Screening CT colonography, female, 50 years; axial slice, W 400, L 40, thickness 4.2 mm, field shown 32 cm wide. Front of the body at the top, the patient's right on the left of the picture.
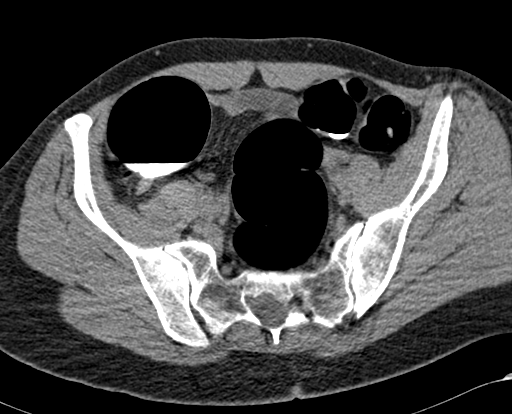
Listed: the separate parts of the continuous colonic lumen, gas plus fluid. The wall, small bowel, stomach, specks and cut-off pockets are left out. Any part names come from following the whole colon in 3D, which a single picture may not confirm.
Boxes give (left top right bottom), outlines (x y x y ...) and points (x y), in pixels.
Patient supine (lying on the back): fluid settles along the posterior wall.
Height: about 9 cm below the top of the iliac crests. 5 separate pieces of colon lumen.
Cecum, on the patient's right, at (109 78 209 175): 5.6 cm wide, 10% of it is fluid, tagged (800 HU), up to 9 mm deep, fluid at (124 161 186 175). Sigmoid colon near the rectum, near the midline, at (233 121 325 264): 4.1 cm wide, no fluid. Sigmoid colon, on the patient's left, at outline (332 81 337 84 342 95 353 104 354 108 346 135 341 138 330 136 325 128 314 126 305 120 301 113 305 106 313 110 319 107 317 99 308 98 310 90): 2.2 cm wide, 5% of it is fluid, contrast-tagged, about 880 HU, up to 6 mm deep, fluid at (327 130 346 138). Sigmoid colon, on the patient's left, at (349 80 362 97): 0.8 cm wide, no fluid. Sigmoid colon, on the patient's left, at outline (384 97 393 97 401 103 402 105 398 110 398 114 407 118 406 132 402 137 399 137 395 127 387 124 382 129 383 139 381 143 378 147 373 148 364 143 362 131 370 123 369 118 373 108): 1.6 cm wide, no fluid.
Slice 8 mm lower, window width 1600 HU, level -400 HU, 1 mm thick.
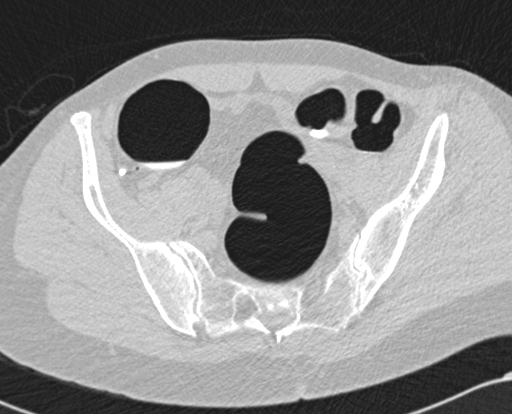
Colon lumen: 4 pieces.
Cecum, on the patient's right, at (118 80 208 168): 5.2 cm wide, about 5% fluid, tagged (410 HU), up to 6 mm deep, fluid at (138 159 183 168). Sigmoid colon near the rectum, near the midline, at (225 131 330 280): 4.1 cm wide, gas only. Sigmoid colon, on the patient's left, at (296 89 344 137): 1.9 cm wide, about 20% fluid, tagged (500 HU), up to 9 mm deep, fluid at (299 124 335 137). Sigmoid colon, on the patient's left, at (352 90 399 150): 1.7 cm wide, gas only.
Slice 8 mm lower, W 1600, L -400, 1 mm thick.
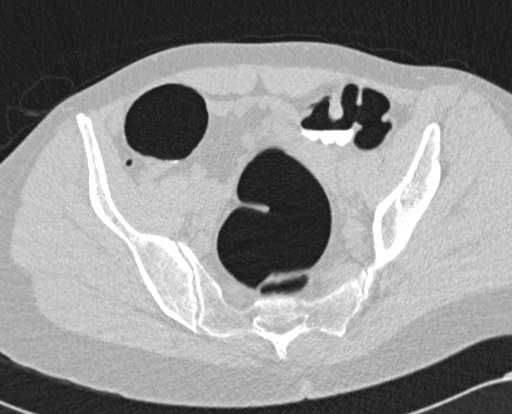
The open lumen of the colon shows in 4 places.
Cecum, on the patient's right, at (125 84 207 158): 4.5 cm wide, gas only. Sigmoid colon near the rectum, near the midline, at (218 149 330 287): 4.2 cm wide, gas-filled, no fluid. Rectum, near the midline, at (261 277 305 292): 0.6 cm wide, filled with gas. Sigmoid colon, on the patient's left, at outline (350 84 357 89 354 102 358 107 363 103 365 89 375 91 387 100 388 108 380 120 388 122 390 127 380 142 370 148 358 146 355 137 363 126 357 120 351 123 351 136 342 145 303 135 302 121 326 98 328 118 335 122 343 117 342 96): 1.7 cm wide, about 20% fluid, contrast-tagged, about 610 HU, up to 13 mm deep, fluid at (301 126 351 145).